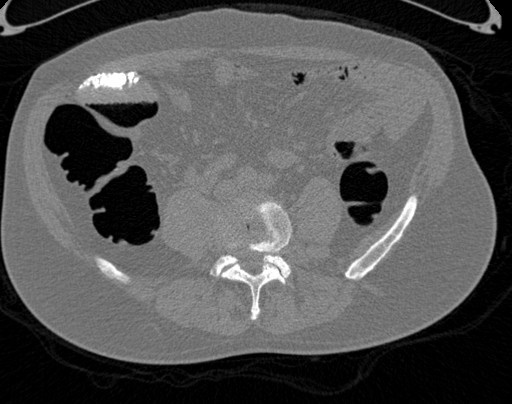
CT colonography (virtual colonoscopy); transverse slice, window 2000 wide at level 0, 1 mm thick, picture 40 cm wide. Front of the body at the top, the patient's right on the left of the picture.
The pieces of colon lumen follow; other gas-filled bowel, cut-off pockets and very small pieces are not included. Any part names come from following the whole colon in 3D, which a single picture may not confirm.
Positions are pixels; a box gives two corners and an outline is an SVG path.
Patient prone (face down): fluid settles along the front wall.
Height: about 1 cm below the iliac crests. Colon lumen: 4 pieces.
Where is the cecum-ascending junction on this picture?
On the patient's right, outline M62 105L81 107L104 131L130 141L128 157L118 160L111 170L98 176L86 189L78 179L69 180V170L61 165L69 152L58 154L45 143L47 123L55 109Z, 3.8 cm wide, gas-filled, no fluid; on the patient's right, x1=90 y1=166 x2=159 y2=244, 4.0 cm wide, filled with gas.
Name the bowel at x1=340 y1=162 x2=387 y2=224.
Descending colon near the sigmoid colon, 2.5 cm wide, gas only.
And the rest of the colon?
Cecum, on the patient's right, x1=86 y1=73 x2=156 y2=126, 3.7 cm wide, 65% of it is fluid, tagged bright, near 340 HU, up to 26 mm deep, fluid at x1=86 y1=73 x2=156 y2=105.